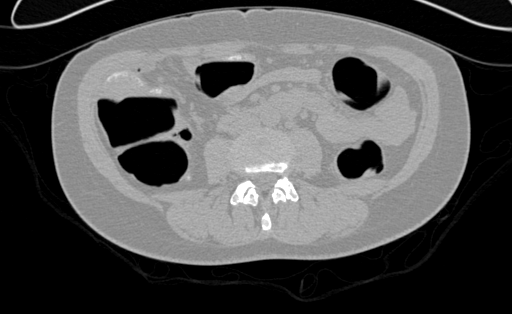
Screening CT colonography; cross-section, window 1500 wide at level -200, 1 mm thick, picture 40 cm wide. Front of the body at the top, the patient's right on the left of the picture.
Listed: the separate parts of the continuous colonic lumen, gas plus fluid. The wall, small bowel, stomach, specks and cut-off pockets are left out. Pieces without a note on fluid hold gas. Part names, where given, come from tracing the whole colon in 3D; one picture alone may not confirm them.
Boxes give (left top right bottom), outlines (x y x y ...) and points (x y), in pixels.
Position: prone (lying on the front), as the fluid layers on the anterior side.
Height: about 4 cm above the iliac crests. The open lumen of the colon shows in 5 places.
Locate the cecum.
Cecum near the ascending colon, on the patient's right, (98 69 175 146), 4.7 cm wide, fluid fills about 35%, not tagged, about 70 HU, up to 27 mm deep, fluid at (99 69 173 103); on the patient's right, (118 142 187 185), 3.3 cm wide.
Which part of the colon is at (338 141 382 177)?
Descending colon, 2.1 cm wide.
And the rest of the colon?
Transverse colon, on the patient's right, (196 55 253 96), 2.5 cm wide, 15% of it is fluid, about 100 HU, up to 6 mm deep, fluid at (208 55 252 62).
Transverse colon, on the patient's left, outline (345 58 358 59 365 66 374 70 377 95 384 87 388 86 386 93 381 98 363 109 350 105 349 102 355 101 335 86 333 68 338 61), 2.7 cm wide.